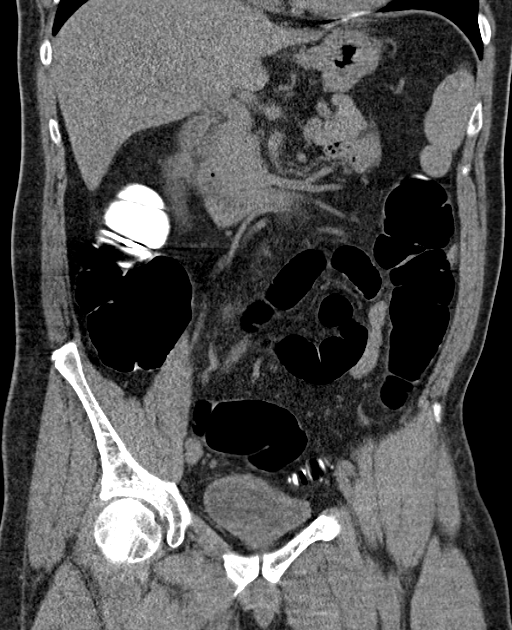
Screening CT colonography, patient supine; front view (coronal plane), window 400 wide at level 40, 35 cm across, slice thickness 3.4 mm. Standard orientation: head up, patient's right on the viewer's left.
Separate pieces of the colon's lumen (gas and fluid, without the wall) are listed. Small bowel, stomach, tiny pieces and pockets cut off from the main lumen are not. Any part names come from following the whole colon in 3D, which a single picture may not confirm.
Pixels: a box is [left, top, right, bottom], an outline [x, y, x, y, ...], a point [x, y].
The open lumen of the colon shows in 7 places.
Cecum, on the patient's right, at [77, 237, 190, 369]: 5.0 cm wide, about 10% fluid, tagged (270 HU), fluid at [91, 237, 149, 266]. Ascending colon near the cecum, on the patient's right, at [103, 184, 167, 247]: 3.2 cm wide, filled with fluid, contrast-tagged, about 650 HU. Sigmoid colon, on the patient's right, at [195, 403, 208, 431]: 0.8 cm wide, gas only. Sigmoid colon near the rectum, near the midline, at [207, 401, 304, 467]: 3.4 cm wide, gas-filled, no fluid. Descending colon, on the patient's left, at outline [416, 184, 433, 184, 441, 189, 444, 198, 438, 209, 449, 206, 451, 233, 445, 236, 446, 242, 439, 247, 412, 241, 413, 248, 422, 249, 411, 251, 392, 266, 385, 267, 378, 261, 375, 249, 379, 237, 395, 237, 386, 231, 388, 199, 392, 192, 414, 189]: 3.5 cm wide, gas only. Junction of the sigmoid and descending colon, on the patient's left, at [383, 386, 403, 406]: 1.2 cm wide, gas-filled, no fluid. Descending colon near the sigmoid colon, on the patient's left, at [391, 251, 452, 379]: 3.3 cm wide, no fluid.